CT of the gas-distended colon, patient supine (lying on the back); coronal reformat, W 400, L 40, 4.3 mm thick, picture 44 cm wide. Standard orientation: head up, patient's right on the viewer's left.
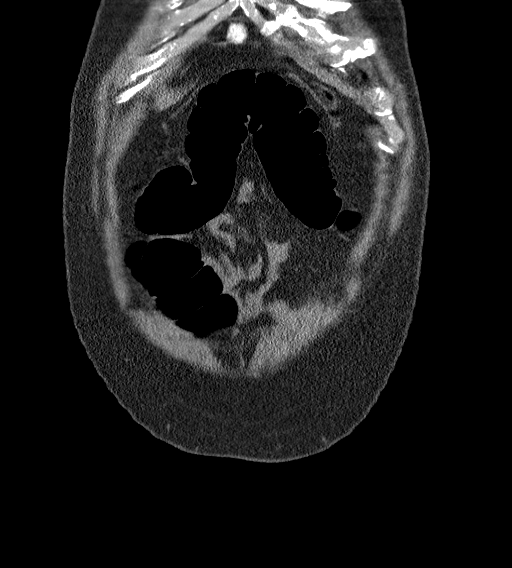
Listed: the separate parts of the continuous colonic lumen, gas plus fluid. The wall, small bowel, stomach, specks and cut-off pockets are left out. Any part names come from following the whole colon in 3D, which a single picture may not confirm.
Positions are pixels; a box gives two corners and an outline is an SVG path.
The open lumen of the colon shows in 5 places.
| Part | Side | Place | Width | Content |
| --- | --- | --- | --- | --- |
| loop of colon | on the patient's right | x1=129 y1=246 x2=142 y2=263 | 0.9 cm | filled with gas |
| loop of colon | across the midline | outline M238 71L251 73L254 85L261 74H270L285 88L299 90L304 103L296 114L307 109L315 116L310 132L324 143L316 155L326 158L319 168L334 182L338 209L332 221L310 225L277 194L254 141L264 123L251 131L249 112L223 207L186 231L141 229L139 202L159 173L181 168L190 186L199 183L187 151L190 119L195 109H204L198 102L202 90L218 88L223 77Z | 4.9 cm | gas only |
| loop of colon | on the patient's right | outline M161 240L183 243L197 250L201 265L185 282L207 267L220 285L218 293L177 317L163 306L159 299L161 295L150 290L138 267L148 246Z | 4.1 cm | no fluid |
| loop of colon | on the patient's right | outline M223 295L232 301L234 307L232 316L227 321L203 328H192L184 325L182 322L184 319Z | 2.1 cm | gas only |
| loop of colon | on the patient's left | x1=340 y1=214 x2=352 y2=226 | 1.0 cm | filled with gas |